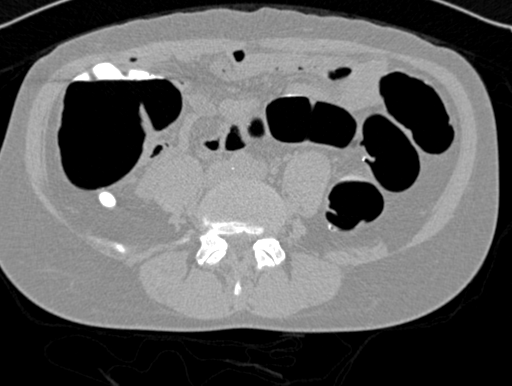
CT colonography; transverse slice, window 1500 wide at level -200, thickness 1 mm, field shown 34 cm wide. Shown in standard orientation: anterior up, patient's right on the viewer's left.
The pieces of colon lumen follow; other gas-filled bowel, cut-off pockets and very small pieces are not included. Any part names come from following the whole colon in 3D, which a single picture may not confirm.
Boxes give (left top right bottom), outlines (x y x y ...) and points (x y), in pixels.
Patient prone (face down): fluid settles along the anterior wall.
The slice lies at the iliac crests. Colon lumen: 6 pieces.
1. Ascending colon near the cecum, on the patient's right: (58 63 181 188); 5.4 cm wide; about 10% fluid, tagged bright, near 990 HU, up to 13 mm deep, fluid at (73 63 160 82).
2. Sigmoid colon, near the midline: (250 120 262 135); 0.8 cm wide; no fluid.
3. Sigmoid colon, on the patient's left: (266 93 355 147); 2.9 cm wide; a trace of fluid.
4. Descending colon near the sigmoid colon, on the patient's left: (327 182 382 229); 2.6 cm wide; filled with gas.
5. Sigmoid colon, on the patient's left: (361 115 418 191); 2.9 cm wide; gas-filled, no fluid.
6. Transverse colon, on the patient's left: outline (395 72 421 81 439 98 448 117 447 124 453 131 452 139 444 150 437 153 424 150 414 139 412 130 389 112 380 91 380 81); 3.0 cm wide; gas only.